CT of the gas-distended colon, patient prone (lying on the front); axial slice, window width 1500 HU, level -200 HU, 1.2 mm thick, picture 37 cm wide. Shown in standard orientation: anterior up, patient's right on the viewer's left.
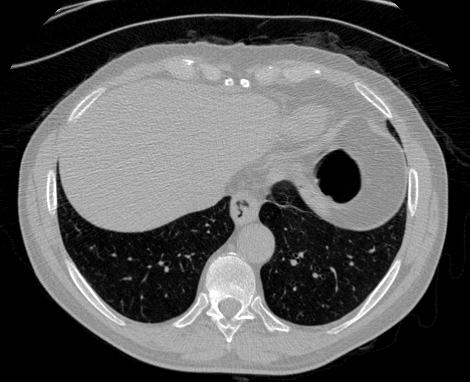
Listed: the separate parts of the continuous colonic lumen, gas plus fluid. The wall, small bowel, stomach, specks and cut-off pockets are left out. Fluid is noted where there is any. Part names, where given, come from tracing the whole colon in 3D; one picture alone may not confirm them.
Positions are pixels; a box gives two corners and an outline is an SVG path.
The slice lies about 22 cm above the top of the iliac crests. The open lumen of the colon shows in one place.
1. Colonic loop, on the patient's left: x1=317 y1=150 x2=359 y2=202; 3.0 cm wide.
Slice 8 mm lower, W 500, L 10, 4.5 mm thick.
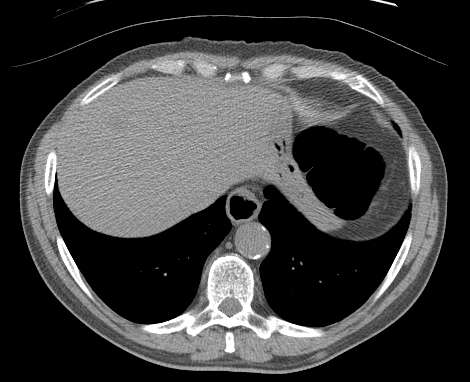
Colon lumen: one piece.
1. Colonic loop, on the patient's left: outline M313 129L351 140L359 144L363 152L369 148L377 155L379 174L366 205L358 214L342 216L337 212L340 204L329 206L316 194L307 176L318 165L317 161L307 169L300 166L295 146L304 132Z; 4.6 cm wide.
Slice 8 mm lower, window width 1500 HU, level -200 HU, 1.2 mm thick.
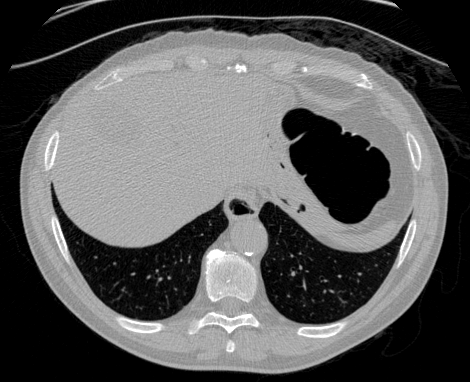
Colon lumen: one piece.
1. Colonic loop, on the patient's left: outline M295 109H305L336 123L341 135L348 132L351 137L363 138L369 144L366 151L374 147L387 161L386 193L361 220L343 222L332 216L329 207L307 184V174H301L292 163L290 146L306 132L291 139L284 131L283 119Z; 5.3 cm wide.